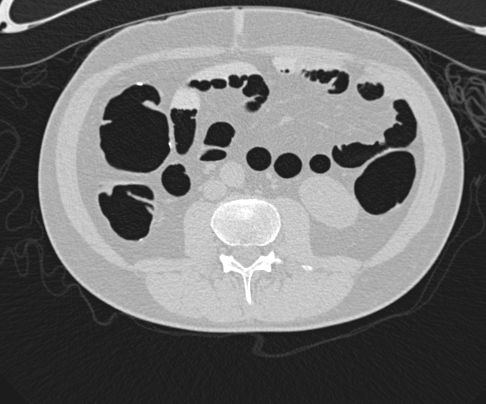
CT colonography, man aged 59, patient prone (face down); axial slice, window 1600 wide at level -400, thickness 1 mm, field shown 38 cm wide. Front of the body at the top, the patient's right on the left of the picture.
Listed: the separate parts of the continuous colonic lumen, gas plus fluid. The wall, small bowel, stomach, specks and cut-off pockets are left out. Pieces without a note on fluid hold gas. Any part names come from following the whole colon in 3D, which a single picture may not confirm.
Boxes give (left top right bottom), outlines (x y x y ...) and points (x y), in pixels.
Height: about 4 cm above the iliac crests. The open lumen of the colon shows in 3 places.
1. Colon, on the patient's right: (99 185 152 239); 3.0 cm wide.
2. Colon, on the patient's right: (100 85 169 171); 4.8 cm wide.
3. Colon, on the patient's left: (355 151 414 213); 3.6 cm wide.